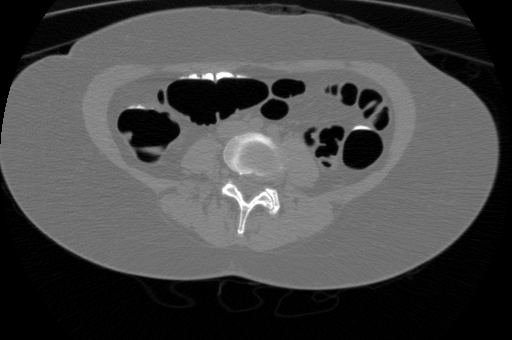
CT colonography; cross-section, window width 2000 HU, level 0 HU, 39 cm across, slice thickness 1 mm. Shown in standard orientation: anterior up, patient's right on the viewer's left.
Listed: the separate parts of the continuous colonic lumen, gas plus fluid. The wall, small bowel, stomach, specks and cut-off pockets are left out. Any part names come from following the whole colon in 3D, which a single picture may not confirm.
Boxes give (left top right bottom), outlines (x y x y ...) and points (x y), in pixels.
Position: prone (face down), as the fluid layers on the anterior side.
Level: about 1 cm above the iliac crests. 4 separate pieces of colon lumen.
Ascending colon, on the patient's right, at (118 110 178 146): 2.6 cm wide, gas-filled; some tagged residue lies along the wall. Ascending colon, on the patient's right, at (137 151 155 161): 0.6 cm wide, gas-filled, no fluid. Transverse colon, on the patient's right, at (168 73 267 124): 3.3 cm wide, about 10% fluid, tagged bright, near 870 HU, up to 8 mm deep, fluid at (184 73 247 83). Descending colon, on the patient's left, at (343 124 381 168): 2.7 cm wide, fluid fills about 5%, tagged bright, near 820 HU, up to 5 mm deep, fluid at (354 124 370 130).